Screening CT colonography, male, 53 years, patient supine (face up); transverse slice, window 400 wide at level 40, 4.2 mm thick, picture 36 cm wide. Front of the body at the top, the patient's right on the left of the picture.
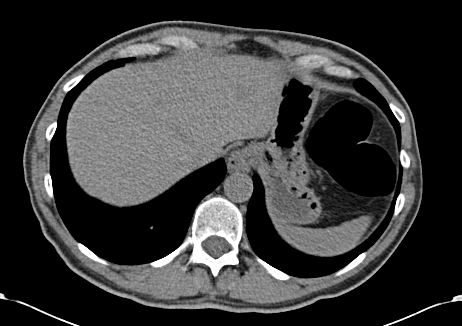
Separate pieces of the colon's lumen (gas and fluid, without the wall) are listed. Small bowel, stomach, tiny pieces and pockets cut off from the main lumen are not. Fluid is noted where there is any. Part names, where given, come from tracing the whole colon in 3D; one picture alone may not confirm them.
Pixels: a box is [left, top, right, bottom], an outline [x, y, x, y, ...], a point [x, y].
Height: about 17 cm above the top of the iliac crests. Colon lumen: one piece.
1. Left colic (splenic) flexure, on the patient's left: outline [343, 103, 356, 105, 368, 113, 368, 132, 352, 146, 372, 145, 386, 154, 394, 170, 388, 190, 364, 194, 350, 189, 313, 154, 310, 139, 315, 128]; 3.8 cm wide.
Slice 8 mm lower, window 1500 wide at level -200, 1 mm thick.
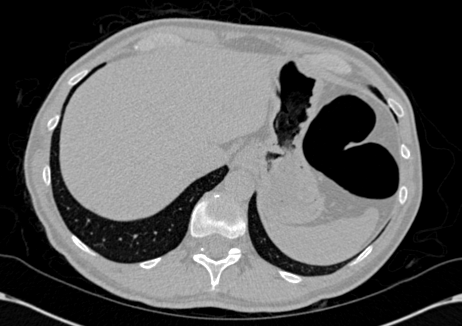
The open lumen of the colon shows in one place.
1. Left colic (splenic) flexure, on the patient's left: outline [346, 95, 369, 106, 374, 124, 363, 139, 351, 140, 342, 149, 368, 143, 383, 147, 394, 160, 398, 173, 397, 187, 389, 196, 355, 194, 311, 165, 304, 154, 303, 141, 312, 121, 324, 106]; 4.1 cm wide.
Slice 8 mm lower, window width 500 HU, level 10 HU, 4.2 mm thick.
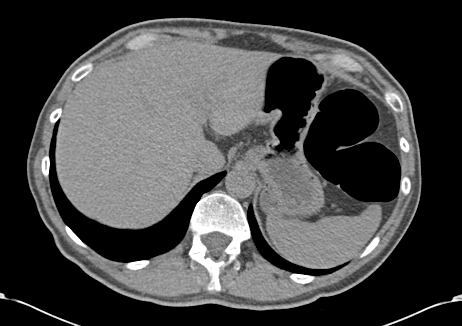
The open lumen of the colon shows in one place.
1. Left colic (splenic) flexure running into the transverse colon, on the patient's left: outline [348, 90, 358, 92, 373, 106, 377, 122, 370, 133, 350, 144, 338, 143, 332, 151, 372, 143, 391, 153, 397, 161, 399, 176, 396, 194, 390, 199, 352, 195, 339, 180, 336, 183, 325, 177, 306, 154, 311, 126, 317, 114, 323, 114, 320, 104]; 4.3 cm wide.